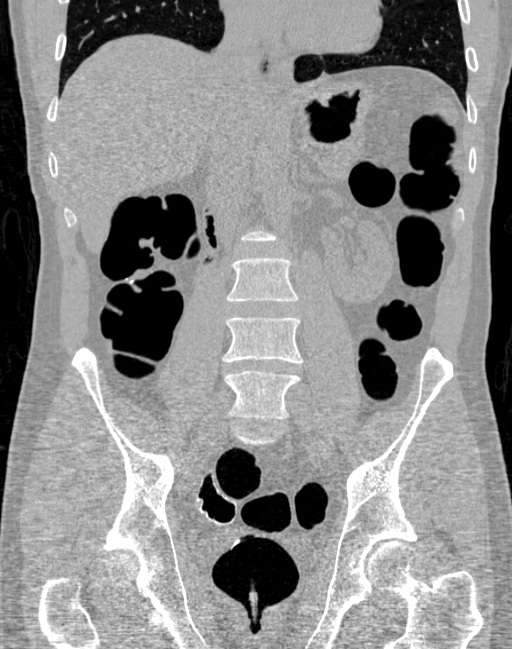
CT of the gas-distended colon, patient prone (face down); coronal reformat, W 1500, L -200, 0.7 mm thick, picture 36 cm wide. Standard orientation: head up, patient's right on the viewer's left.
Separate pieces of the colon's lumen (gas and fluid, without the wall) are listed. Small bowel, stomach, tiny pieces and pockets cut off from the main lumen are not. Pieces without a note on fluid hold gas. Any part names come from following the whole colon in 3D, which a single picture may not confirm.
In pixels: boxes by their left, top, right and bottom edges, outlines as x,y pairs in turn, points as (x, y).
The open lumen of the colon shows in 13 places.
1. Right colic (hepatic) flexure running into the ascending colon, on the patient's right: (l=101, t=195, r=195, b=279); 2.8 cm wide.
2. Ascending colon near the cecum, on the patient's right: (l=101, t=271, r=182, b=360); 3.7 cm wide.
3. Cecum near the ascending colon, on the patient's right: (l=115, t=355, r=153, b=377); 1.3 cm wide.
4. Transverse colon running into the right colic (hepatic) flexure, on the patient's right: (l=188, t=240, r=198, b=257); 0.6 cm wide.
5. Rectum, near the midline: outline (247,536,272,540,280,546,292,560,298,575,293,590,279,601,265,605,260,613,256,583,250,578,247,600,251,618,244,604,222,590,212,575,220,557,245,541); 3.0 cm wide; gas, with bright residue at its wall.
6. Sigmoid colon near the rectum, near the midline: (l=216, t=449, r=260, b=498); 2.7 cm wide.
7. Sigmoid colon, near the midline: (l=241, t=493, r=290, b=531); 2.5 cm wide.
8. Sigmoid colon, on the patient's left: (l=295, t=483, r=327, b=528); 2.1 cm wide.
9. Descending colon, on the patient's left: (l=349, t=163, r=394, b=206); 2.7 cm wide.
10. Junction of the sigmoid and descending colon, on the patient's left: (l=359, t=339, r=396, b=398); 2.4 cm wide.
11. Descending colon, on the patient's left: (l=377, t=300, r=421, b=339); 2.2 cm wide.
12. Descending colon, on the patient's left: (l=397, t=216, r=443, b=285); 3.0 cm wide.
13. Splenic flexure running into the transverse colon, on the patient's left: (l=400, t=116, r=459, b=211); 2.8 cm wide.